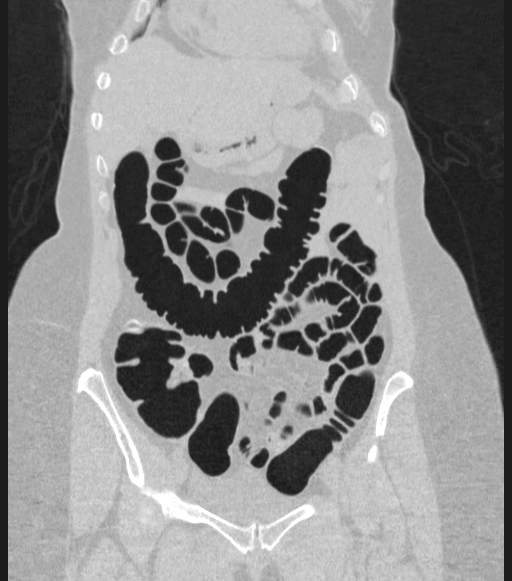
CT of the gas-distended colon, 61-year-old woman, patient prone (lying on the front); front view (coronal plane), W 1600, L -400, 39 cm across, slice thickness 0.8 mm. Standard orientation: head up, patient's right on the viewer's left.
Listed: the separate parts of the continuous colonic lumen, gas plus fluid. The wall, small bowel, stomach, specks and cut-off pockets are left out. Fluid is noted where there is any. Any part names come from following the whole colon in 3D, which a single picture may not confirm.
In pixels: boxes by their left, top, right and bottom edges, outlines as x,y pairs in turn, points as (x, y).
The open lumen of the colon shows in 5 places.
Transverse colon near the right colic (hepatic) flexure, across the midline, at outline (313,149,329,157,325,190,318,193,324,204,313,207,318,215,308,218,318,229,301,239,305,257,288,266,292,273,273,292,265,317,249,331,241,324,233,336,217,330,210,338,187,334,166,318,166,310,159,315,148,307,136,289,139,278,125,261,116,210,116,171,126,156,140,154,147,167,145,215,138,224,148,223,158,235,161,255,179,269,182,283,196,287,200,298,210,291,216,305,220,291,251,273,261,253,271,253,265,235,282,227,278,209,288,209,279,201,279,183,288,178,292,163): 3.3 cm wide. Cecum near the ascending colon, on the patient's right, at outline (151,328,178,334,179,339,166,341,184,351,179,357,168,356,167,362,172,367,165,380,166,389,196,382,199,403,194,422,180,436,165,436,150,426,138,410,145,400,129,397,118,381,118,368,134,367,141,361,136,355,116,361,120,337,141,335): 3.5 cm wide. Sigmoid colon, near the midline, at outline (224,394,235,400,238,415,232,440,226,448,229,464,224,471,213,475,205,472,191,457,189,440,204,420,211,404): 2.9 cm wide. Sigmoid colon, on the patient's left, at outline (324,426,333,428,340,435,340,439,330,440,331,449,307,477,300,491,288,494,278,490,267,477,271,460,285,452,306,432,322,430): 3.0 cm wide. Sigmoid-descending junction, on the patient's left, at (l=336, t=370, r=374, b=418): 2.4 cm wide, a trace of fluid.